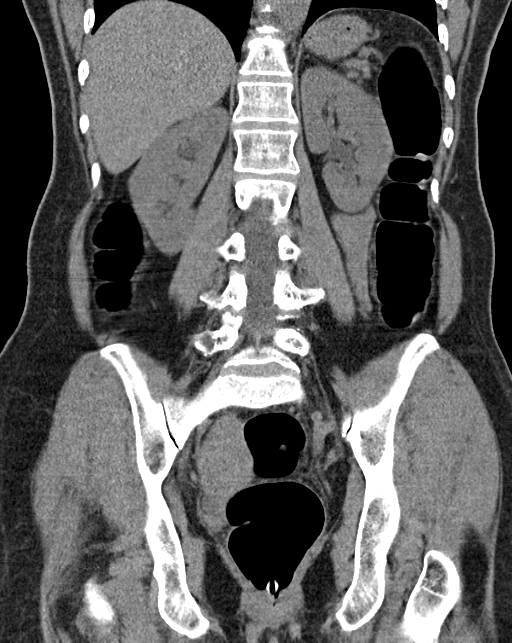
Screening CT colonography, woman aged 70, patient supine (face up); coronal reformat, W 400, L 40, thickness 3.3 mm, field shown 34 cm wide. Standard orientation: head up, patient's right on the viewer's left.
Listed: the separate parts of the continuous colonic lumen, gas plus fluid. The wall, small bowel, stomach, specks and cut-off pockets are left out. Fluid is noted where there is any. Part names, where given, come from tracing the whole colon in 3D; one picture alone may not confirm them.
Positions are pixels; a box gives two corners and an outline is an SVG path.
8 separate pieces of colon lumen.
Ascending colon, on the patient's right, at x1=96 y1=209 x2=139 y2=278: 2.1 cm wide. Ascending colon, on the patient's right, at x1=100 y1=286 x2=125 y2=307: 1.4 cm wide. Rectum, near the midline, at x1=229 y1=483 x2=322 y2=586: 4.5 cm wide. Rectosigmoid region, near the midline, at x1=246 y1=416 x2=303 y2=474: 2.2 cm wide. Descending colon, on the patient's left, at x1=377 y1=222 x2=431 y2=324: 3.5 cm wide, a trace of fluid. Descending colon running into the left colic (splenic) flexure, on the patient's left, at x1=380 y1=52 x2=439 y2=154: 3.5 cm wide. Descending colon, on the patient's left, at x1=381 y1=184 x2=424 y2=218: 2.2 cm wide. Descending colon, on the patient's left, at x1=390 y1=160 x2=429 y2=180: 1.4 cm wide.